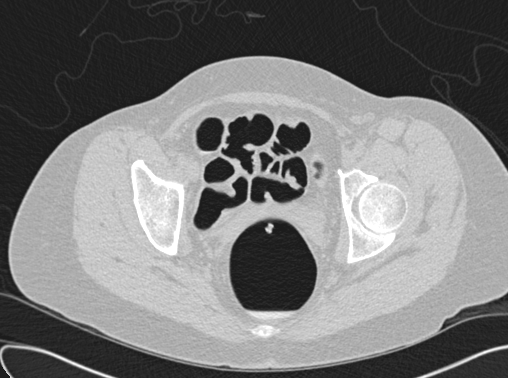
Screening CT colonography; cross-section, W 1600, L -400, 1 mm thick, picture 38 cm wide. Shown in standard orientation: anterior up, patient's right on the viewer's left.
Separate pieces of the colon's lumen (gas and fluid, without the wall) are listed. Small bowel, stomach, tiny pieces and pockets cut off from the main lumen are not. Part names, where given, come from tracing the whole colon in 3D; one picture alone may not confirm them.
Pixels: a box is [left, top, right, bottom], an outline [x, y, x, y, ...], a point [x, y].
Patient supine (lying on the back): fluid settles along the posterior wall.
Level: about 13 cm below the top of the iliac crests. The open lumen of the colon shows in 2 places.
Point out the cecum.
Near the midline, [197, 118, 222, 150], 1.8 cm wide, no fluid.
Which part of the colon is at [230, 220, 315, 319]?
Rectum near the sigmoid colon, 6.2 cm wide, 5% of it is fluid, near 200 HU, up to 8 mm deep, fluid at [247, 309, 297, 319].